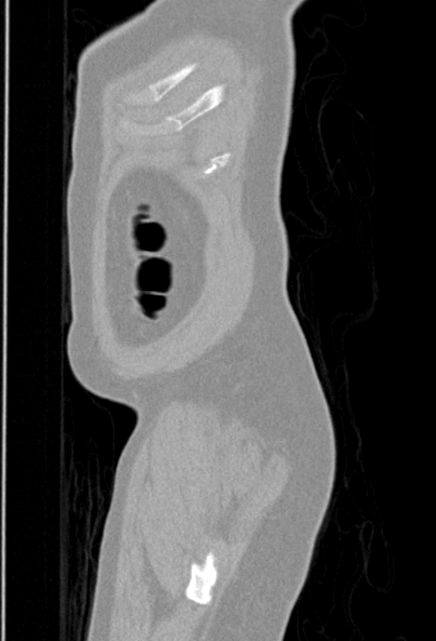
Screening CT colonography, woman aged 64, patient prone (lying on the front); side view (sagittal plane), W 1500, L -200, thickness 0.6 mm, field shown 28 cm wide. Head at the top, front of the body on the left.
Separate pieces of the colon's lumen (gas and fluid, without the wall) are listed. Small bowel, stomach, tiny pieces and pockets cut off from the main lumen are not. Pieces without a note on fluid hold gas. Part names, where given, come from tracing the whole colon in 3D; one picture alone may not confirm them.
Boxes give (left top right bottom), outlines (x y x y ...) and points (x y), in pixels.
The plane lies 14 cm left of the midline. 3 separate pieces of colon lumen.
| Part | Place | Width |
| --- | --- | --- |
| transverse colon | (135 222 164 250) | 1.6 cm |
| transverse colon | (138 259 169 291) | 1.9 cm |
| transverse colon | (140 294 164 316) | 1.0 cm |